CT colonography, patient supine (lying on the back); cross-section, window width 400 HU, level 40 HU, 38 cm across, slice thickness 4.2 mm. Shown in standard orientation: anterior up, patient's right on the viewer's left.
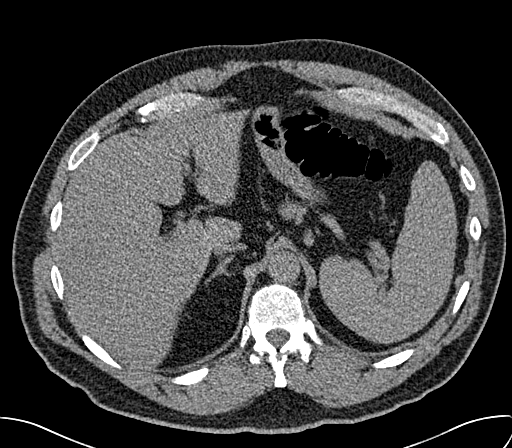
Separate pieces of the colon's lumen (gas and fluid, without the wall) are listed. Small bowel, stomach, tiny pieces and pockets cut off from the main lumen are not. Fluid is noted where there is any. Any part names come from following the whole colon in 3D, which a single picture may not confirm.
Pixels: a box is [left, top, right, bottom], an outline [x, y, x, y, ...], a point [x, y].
Height: about 16 cm above the iliac crests. Colon lumen: 2 pieces.
1. Left colic (splenic) flexure, on the patient's left: outline [302, 116, 319, 119, 303, 125, 302, 131, 310, 132, 324, 124, 329, 127, 325, 131, 327, 135, 332, 130, 338, 130, 338, 139, 343, 135, 347, 142, 352, 139, 358, 148, 364, 147, 368, 151, 362, 172, 343, 174, 330, 171, 322, 175, 318, 169, 312, 174, 305, 174, 301, 167, 306, 159, 302, 157, 295, 161, 288, 155, 289, 141, 286, 135, 290, 130, 286, 122]; 2.8 cm wide.
2. Descending colon running into the left colic (splenic) flexure, on the patient's left: [367, 151, 383, 178]; 1.2 cm wide.
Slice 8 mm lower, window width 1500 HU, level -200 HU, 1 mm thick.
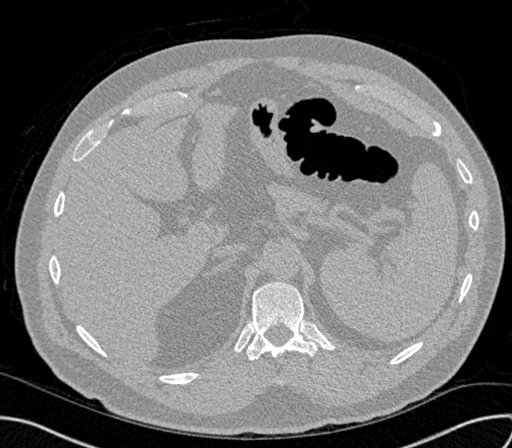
Colon lumen: one piece.
1. Left colic (splenic) flexure running into the transverse colon, on the patient's left: outline [313, 99, 324, 99, 331, 104, 335, 118, 325, 125, 311, 117, 312, 125, 308, 128, 311, 133, 325, 131, 353, 138, 366, 152, 370, 147, 377, 147, 395, 160, 395, 173, 380, 182, 360, 177, 344, 180, 339, 173, 329, 179, 328, 171, 323, 177, 318, 176, 316, 169, 309, 174, 301, 171, 305, 158, 294, 160, 288, 155, 288, 142, 284, 139, 287, 132, 279, 123, 290, 117, 286, 113, 296, 103]; 2.9 cm wide.
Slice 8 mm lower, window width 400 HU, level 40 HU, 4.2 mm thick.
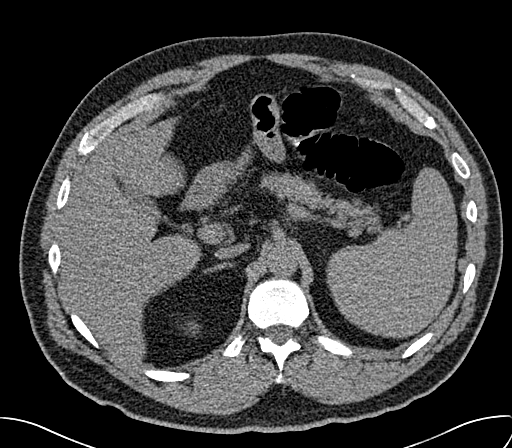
3 separate pieces of colon lumen.
1. Transverse colon near the left colic (splenic) flexure, on the patient's left: [283, 89, 338, 134]; 2.5 cm wide.
2. Left colic (splenic) flexure, near the midline: [300, 137, 316, 151]; 0.6 cm wide.
3. Descending colon running into the left colic (splenic) flexure, on the patient's left: outline [325, 134, 328, 134, 328, 144, 334, 137, 338, 142, 343, 135, 355, 139, 354, 147, 357, 150, 362, 145, 362, 139, 387, 148, 395, 155, 396, 179, 351, 190, 348, 187, 351, 174, 343, 182, 338, 180, 335, 170, 329, 176, 326, 166, 321, 171, 317, 164, 308, 166, 310, 151]; 3.1 cm wide.